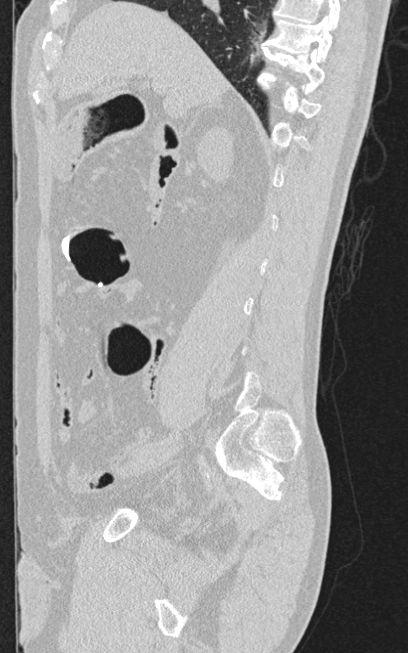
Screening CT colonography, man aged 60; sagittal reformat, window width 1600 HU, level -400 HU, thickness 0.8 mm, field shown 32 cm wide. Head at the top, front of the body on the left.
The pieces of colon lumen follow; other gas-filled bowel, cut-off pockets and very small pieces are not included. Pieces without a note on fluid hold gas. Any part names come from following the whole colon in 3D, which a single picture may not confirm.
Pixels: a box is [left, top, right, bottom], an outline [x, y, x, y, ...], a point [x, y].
Patient prone (lying on the front): fluid settles along the anterior wall.
The plane lies 4 cm right of the midline. Colon lumen: 2 pieces.
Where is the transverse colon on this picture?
[62, 228, 128, 284], 3.5 cm wide, about 5% fluid, tagged bright, near 2380 HU, up to 9 mm deep, fluid at [62, 236, 72, 258].
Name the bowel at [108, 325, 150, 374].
Cecum, 3.2 cm wide.